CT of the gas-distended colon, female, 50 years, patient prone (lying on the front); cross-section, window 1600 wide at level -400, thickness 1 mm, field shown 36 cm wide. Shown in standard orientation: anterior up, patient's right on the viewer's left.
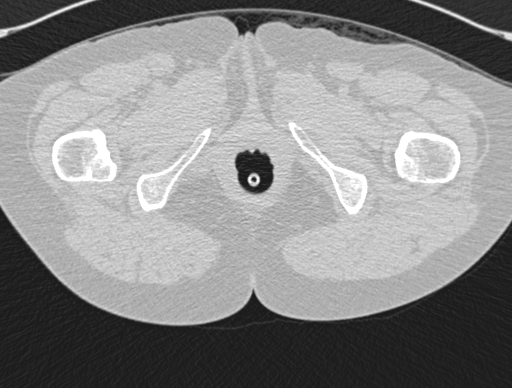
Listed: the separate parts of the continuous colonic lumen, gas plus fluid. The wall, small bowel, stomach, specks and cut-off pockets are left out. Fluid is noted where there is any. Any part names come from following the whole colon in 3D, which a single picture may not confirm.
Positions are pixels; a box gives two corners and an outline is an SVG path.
Height: about 20 cm below the iliac crests. Colon lumen: one piece.
1. Rectum, near the midline: x1=236 y1=150 x2=272 y2=192; 2.4 cm wide.